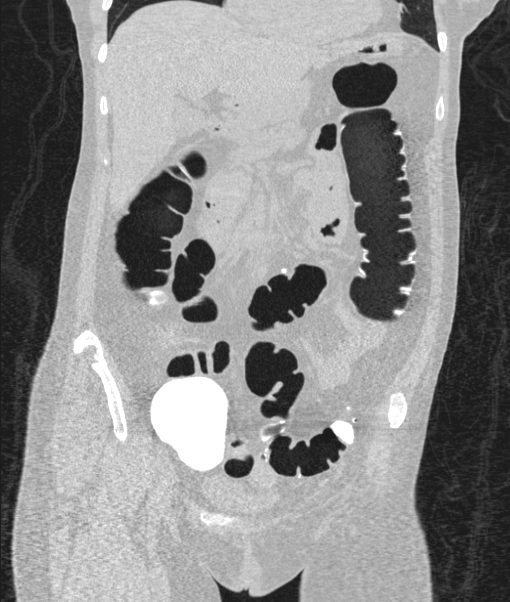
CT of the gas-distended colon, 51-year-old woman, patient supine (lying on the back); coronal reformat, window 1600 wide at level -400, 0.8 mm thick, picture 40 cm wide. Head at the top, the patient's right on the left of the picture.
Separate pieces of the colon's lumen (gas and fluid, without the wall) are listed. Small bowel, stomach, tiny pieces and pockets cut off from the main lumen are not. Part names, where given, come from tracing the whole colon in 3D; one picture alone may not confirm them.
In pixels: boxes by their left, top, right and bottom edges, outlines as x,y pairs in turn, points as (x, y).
The open lumen of the colon shows in 9 places.
| Part | Side | Place | Width | Content |
| --- | --- | --- | --- | --- |
| loop of colon | on the patient's right | outline (163,172,189,186,190,204,185,213,171,205,167,208,181,216,182,221,172,237,159,238,169,242,168,248,159,250,169,252,170,264,153,270,166,272,165,282,131,287,125,272,129,269,116,248,116,233,145,185) | 3.4 cm | a trace of fluid |
| loop of colon | on the patient's right | (l=151, t=377, r=227, b=470) | 5.6 cm | fluid-filled, almost no gas, tagged (1000 HU) |
| loop of colon | on the patient's right | (l=183, t=155, r=204, b=176) | 1.4 cm | filled with gas |
| loop of colon | near the midline | outline (258,343,273,345,274,354,281,349,289,351,296,360,296,368,291,373,302,375,302,384,284,417,266,416,261,407,265,400,277,400,273,395,284,385,281,380,277,380,264,395,255,393,248,386,246,358) | 2.8 cm | filled with gas |
| loop of colon | on the patient's left | outline (300,265,314,266,323,272,325,284,317,297,310,304,301,304,301,315,298,316,289,308,287,312,292,317,291,320,278,319,269,327,256,329,254,324,258,320,249,312,256,290,264,286,271,292,272,288,268,284,271,278,283,275,290,281) | 2.5 cm | no fluid |
| loop of colon | on the patient's left | outline (326,428,329,428,344,446,337,449,338,458,335,461,328,457,325,459,328,466,326,469,304,475,301,467,297,465,295,473,289,475,277,472,271,465,270,446,278,435,290,439,287,447,291,450,300,441,309,447,311,439,322,434) | 2.1 cm | gas-filled; some tagged residue lies along the wall |
| loop of colon | on the patient's left | (l=332, t=421, r=353, b=442) | 1.3 cm | fluid-filled, almost no gas, tagged (2280 HU) |
| loop of colon | on the patient's left | (l=333, t=63, r=396, b=106) | 3.2 cm | no fluid |
| loop of colon | on the patient's left | (l=342, t=109, r=414, b=321) | 4.3 cm | gas-filled; some tagged residue lies along the wall |